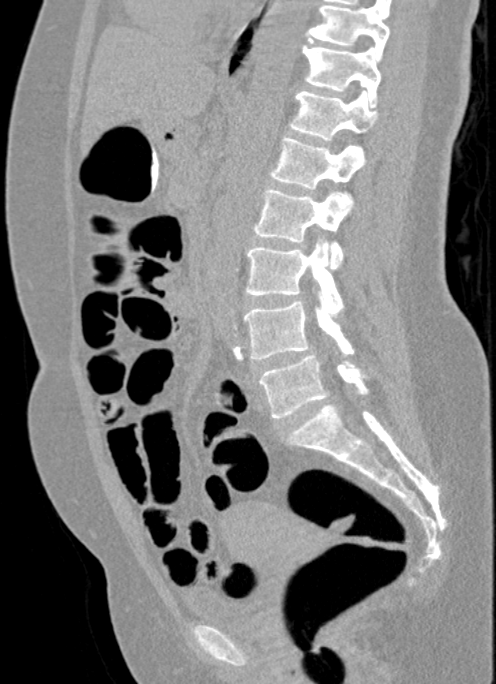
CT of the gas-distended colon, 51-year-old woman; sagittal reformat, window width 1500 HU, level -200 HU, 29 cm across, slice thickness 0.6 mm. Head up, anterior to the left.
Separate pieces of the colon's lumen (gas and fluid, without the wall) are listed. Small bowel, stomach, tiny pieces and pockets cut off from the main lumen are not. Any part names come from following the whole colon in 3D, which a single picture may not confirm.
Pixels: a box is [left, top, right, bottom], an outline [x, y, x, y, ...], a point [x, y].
The fluid lies against the back wall of the bowel, so the patient is supine.
The plane lies 1 cm left of the midline. The open lumen of the colon shows in 6 places.
1. Hepatic flexure: [80, 127, 158, 201]; 3.8 cm wide; fluid fills about 5%, contrast-tagged, about 720 HU, up to 5 mm deep, fluid at [150, 152, 158, 190].
2. Transverse colon: [93, 217, 112, 232]; 0.8 cm wide; no fluid.
3. Transverse colon: [95, 255, 120, 283]; 1.1 cm wide; gas only.
4. Sigmoid colon: [213, 437, 267, 490]; 2.0 cm wide; filled with gas.
5. Rectum: outline [344, 543, 402, 552, 404, 566, 390, 582, 316, 629, 307, 652, 320, 655, 325, 647, 339, 659, 343, 672, 340, 683, 319, 683, 307, 672, 306, 651, 297, 645, 290, 630, 286, 597, 289, 584, 301, 568]; 3.4 cm wide; gas-filled, no fluid.
6. Upper rectum or lowest sigmoid colon: outline [312, 470, 328, 472, 368, 494, 394, 517, 403, 530, 402, 540, 346, 534, 356, 521, 355, 512, 338, 516, 322, 526, 294, 511, 289, 501, 290, 487, 303, 472]; 2.9 cm wide; no fluid.